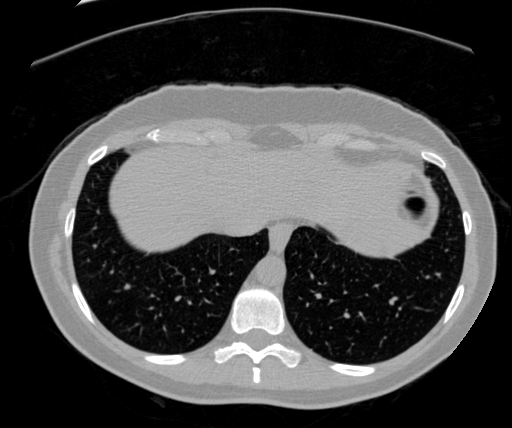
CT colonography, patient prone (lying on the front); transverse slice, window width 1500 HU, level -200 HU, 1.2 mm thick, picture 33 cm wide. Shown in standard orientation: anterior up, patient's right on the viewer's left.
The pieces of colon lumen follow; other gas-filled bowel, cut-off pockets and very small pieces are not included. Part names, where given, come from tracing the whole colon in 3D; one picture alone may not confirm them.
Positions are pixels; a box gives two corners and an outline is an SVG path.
Height: about 19 cm above the iliac crests. Colon lumen: one piece.
Left colic (splenic) flexure, on the patient's left, at x1=407 y1=198 x2=423 y2=211: 0.9 cm wide, gas-filled, no fluid.
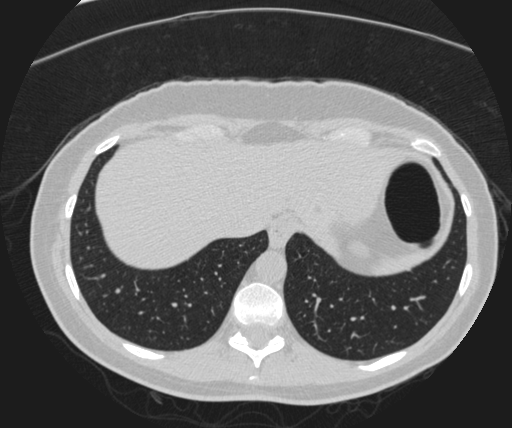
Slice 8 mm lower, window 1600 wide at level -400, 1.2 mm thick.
One piece of colon lumen.
Left colic (splenic) flexure, on the patient's left, at x1=385 y1=163 x2=439 y2=244: 3.3 cm wide, gas only.
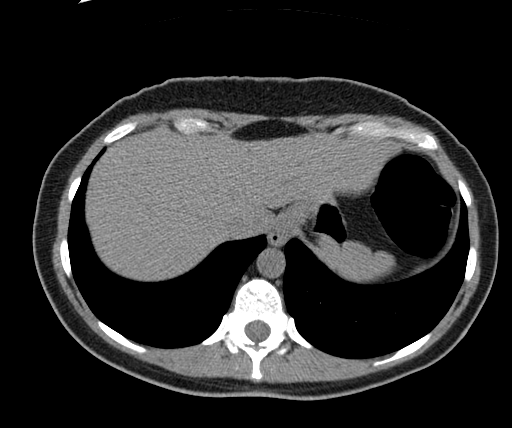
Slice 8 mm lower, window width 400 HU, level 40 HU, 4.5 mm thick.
Colon lumen: one piece.
Left colic (splenic) flexure, on the patient's left, at x1=373 y1=157 x2=454 y2=253: 3.9 cm wide, gas-filled, no fluid.